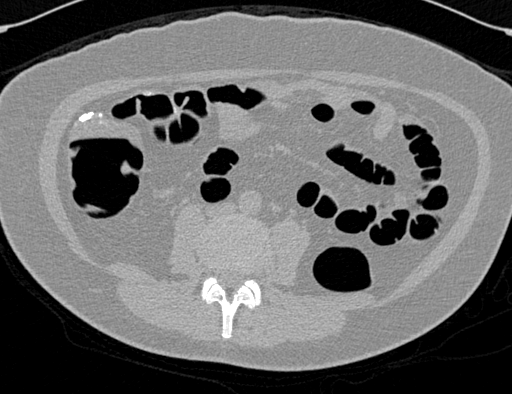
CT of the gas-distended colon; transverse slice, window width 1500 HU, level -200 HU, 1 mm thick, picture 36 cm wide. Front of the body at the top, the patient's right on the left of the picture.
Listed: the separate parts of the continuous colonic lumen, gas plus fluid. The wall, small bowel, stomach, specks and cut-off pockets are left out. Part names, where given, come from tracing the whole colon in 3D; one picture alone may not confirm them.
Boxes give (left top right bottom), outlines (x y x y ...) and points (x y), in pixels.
Position: prone (lying on the front), as the fluid layers on the front side.
Height: about 4 cm above the top of the iliac crests. The open lumen of the colon shows in 3 places.
Cecum, on the patient's right, at (70 112 142 217): 3.9 cm wide, about 20% fluid, untagged (50 HU), up to 22 mm deep, fluid at (72 112 129 142). Transverse colon, on the patient's right, at outline (182 114 194 119 197 123 198 128 197 131 186 140 173 142 170 138 169 128 171 124 175 121 177 122 178 127 180 129 182 127): 1.1 cm wide, gas-filled, no fluid. Descending colon, on the patient's left, at (313 247 369 290): 3.1 cm wide, no fluid.